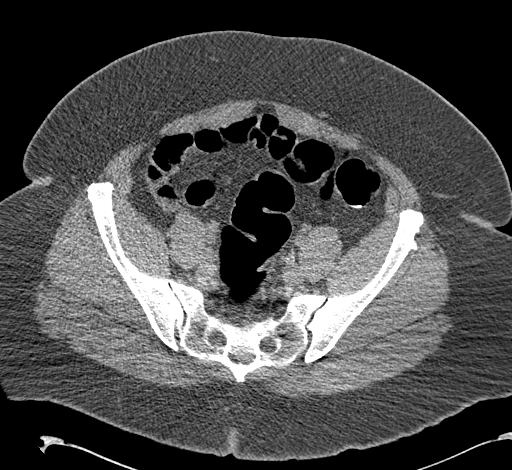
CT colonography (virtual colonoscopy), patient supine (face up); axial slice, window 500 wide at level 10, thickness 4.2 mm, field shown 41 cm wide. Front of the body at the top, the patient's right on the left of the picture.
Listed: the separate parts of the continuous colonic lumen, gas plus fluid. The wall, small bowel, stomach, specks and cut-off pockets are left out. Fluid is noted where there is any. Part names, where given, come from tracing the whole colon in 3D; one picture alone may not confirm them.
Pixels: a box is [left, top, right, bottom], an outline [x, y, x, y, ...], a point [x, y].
Level: about 6 cm below the iliac crests. The open lumen of the colon shows in 4 places.
1. Loop of colon, near the midline: outline [267, 173, 282, 178, 290, 188, 293, 201, 286, 210, 262, 203, 260, 210, 266, 215, 284, 217, 289, 231, 284, 241, 255, 267, 258, 279, 249, 286, 249, 291, 238, 294, 234, 286, 238, 286, 223, 276, 223, 234, 230, 228, 249, 242, 259, 243, 253, 231, 237, 225, 232, 218, 242, 190]; 2.9 cm wide.
2. Loop of colon, on the patient's left: [290, 168, 304, 179]; 0.5 cm wide.
3. Loop of colon, on the patient's left: outline [308, 141, 315, 141, 323, 144, 330, 150, 332, 155, 332, 161, 330, 164, 327, 167, 323, 167, 315, 178, 311, 177, 310, 170, 308, 169, 302, 155, 295, 151, 299, 145]; 2.1 cm wide.
4. Loop of colon, on the patient's left: [337, 160, 374, 204]; 2.3 cm wide.